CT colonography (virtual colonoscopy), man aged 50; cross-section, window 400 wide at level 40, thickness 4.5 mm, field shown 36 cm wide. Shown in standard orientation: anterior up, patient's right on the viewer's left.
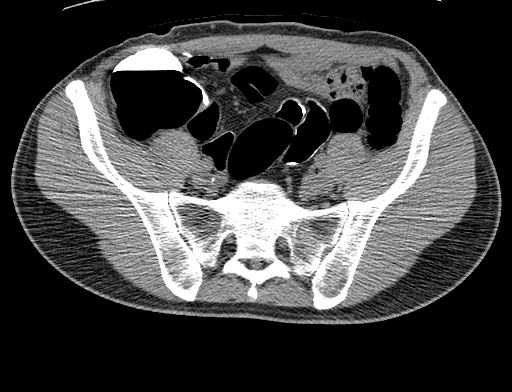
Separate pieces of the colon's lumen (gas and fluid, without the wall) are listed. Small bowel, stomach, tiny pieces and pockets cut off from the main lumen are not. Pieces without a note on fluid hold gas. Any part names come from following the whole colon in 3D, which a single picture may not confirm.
Positions are pixels; a box gives two corners and an outline is an SVG path.
Position: prone (lying on the front), as the fluid layers on the anterior side.
Level: about 7 cm below the iliac crests. Colon lumen: 3 pieces.
Cecum, on the patient's right, at x1=112 y1=49 x2=200 y2=137: 4.7 cm wide, about 20% fluid, contrast-tagged, about 1740 HU, up to 17 mm deep, fluid at x1=114 y1=49 x2=181 y2=72. Sigmoid colon, near the midline, at x1=231 y1=120 x2=288 y2=176: 2.8 cm wide. Sigmoid colon near the descending colon, on the patient's left, at x1=367 y1=71 x2=400 y2=144: 1.9 cm wide.